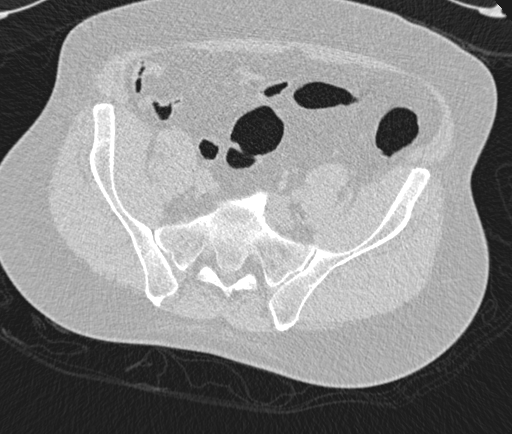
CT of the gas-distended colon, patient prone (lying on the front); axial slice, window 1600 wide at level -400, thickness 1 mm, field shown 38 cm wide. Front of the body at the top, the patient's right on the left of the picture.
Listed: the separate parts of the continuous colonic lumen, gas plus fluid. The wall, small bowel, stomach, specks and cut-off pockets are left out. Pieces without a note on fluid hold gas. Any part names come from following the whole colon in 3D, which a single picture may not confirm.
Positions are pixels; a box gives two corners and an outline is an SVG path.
Height: about 5 cm below the iliac crests. Colon lumen: 3 pieces.
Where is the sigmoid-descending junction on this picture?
On the patient's left, x1=376 y1=108 x2=417 y2=155, 2.7 cm wide.
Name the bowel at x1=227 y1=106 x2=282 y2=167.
Sigmoid colon, 3.1 cm wide.
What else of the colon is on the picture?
Sigmoid colon, on the patient's left, x1=294 y1=82 x2=354 y2=108, 1.9 cm wide.